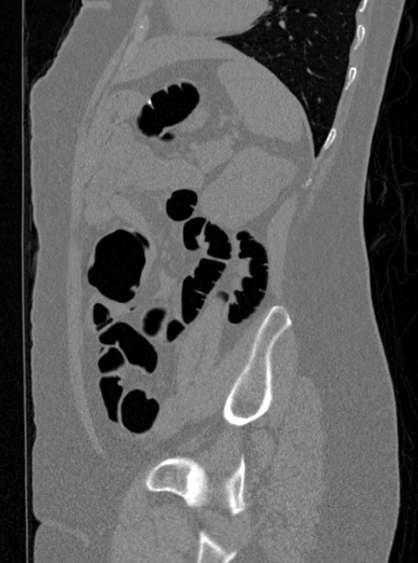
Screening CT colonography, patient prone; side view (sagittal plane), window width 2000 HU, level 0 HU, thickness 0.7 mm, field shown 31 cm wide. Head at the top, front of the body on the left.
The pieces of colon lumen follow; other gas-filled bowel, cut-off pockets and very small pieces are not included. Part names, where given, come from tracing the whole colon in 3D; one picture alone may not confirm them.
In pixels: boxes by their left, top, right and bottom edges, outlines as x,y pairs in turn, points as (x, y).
The plane lies 6 cm left of the midline. The open lumen of the colon shows in 4 places.
Transverse colon at (l=88, t=230, r=147, b=301): 3.5 cm wide, filled with gas. Sigmoid colon at (l=122, t=389, r=158, b=431): 2.4 cm wide, no fluid. Left colic (splenic) flexure running into the transverse colon at outline (182,84,189,84,195,88,198,95,195,106,181,120,163,126,158,134,148,135,143,132,139,126,139,119,145,106,155,109,152,96,160,91,167,94,168,88,172,85,176,85,182,90): 2.3 cm wide, gas-filled, no fluid. Sigmoid colon at (l=144, t=310, r=163, b=334): 1.1 cm wide, filled with gas.